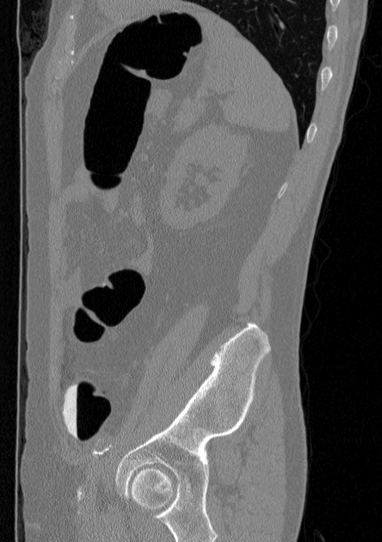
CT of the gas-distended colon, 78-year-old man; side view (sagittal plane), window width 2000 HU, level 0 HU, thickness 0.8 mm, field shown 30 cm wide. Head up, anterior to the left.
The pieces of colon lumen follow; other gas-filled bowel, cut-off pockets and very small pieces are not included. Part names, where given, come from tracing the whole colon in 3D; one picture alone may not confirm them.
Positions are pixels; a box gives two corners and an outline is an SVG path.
Position: prone, as the fluid layers on the anterior side.
The plane lies 7 cm left of the midline. The open lumen of the colon shows in 4 places.
1. Colonic loop: x1=62 y1=383 x2=110 y2=439; 3.1 cm wide; 35% of it is fluid, tagged (680 HU), up to 14 mm deep, fluid at x1=62 y1=384 x2=79 y2=438.
2. Colonic loop: outline M79 309L83 310L93 322L103 327V331L97 339L86 341L81 340L76 335L74 327L76 322V314Z; 1.7 cm wide; gas only.
3. Colonic loop: outline M125 269L133 270L140 276L144 289L139 301L125 316L116 324L108 325L83 303L82 298L86 292L95 288L107 287L112 290L114 286L109 277Z; 2.6 cm wide; gas-filled, no fluid.
4. Colonic loop: outline M171 13L194 18L200 29V41L181 53L185 57L182 67L169 78H157L144 68L119 64L125 71L147 80L150 86L141 129L129 160L115 175L119 181L102 188L86 166L84 133L108 47L128 26L153 15L161 25L160 15Z; 4.3 cm wide; gas only.